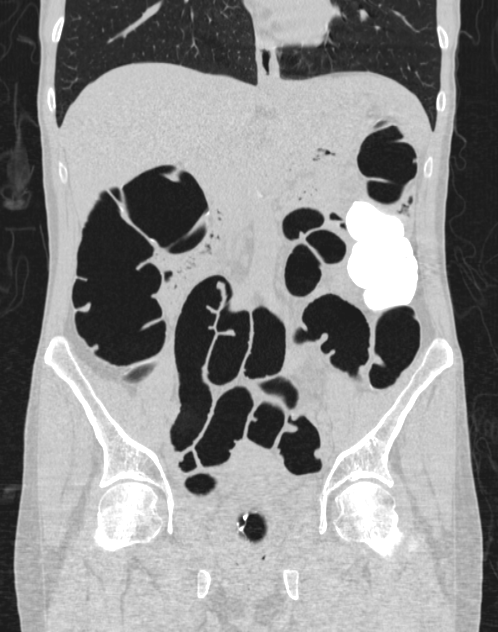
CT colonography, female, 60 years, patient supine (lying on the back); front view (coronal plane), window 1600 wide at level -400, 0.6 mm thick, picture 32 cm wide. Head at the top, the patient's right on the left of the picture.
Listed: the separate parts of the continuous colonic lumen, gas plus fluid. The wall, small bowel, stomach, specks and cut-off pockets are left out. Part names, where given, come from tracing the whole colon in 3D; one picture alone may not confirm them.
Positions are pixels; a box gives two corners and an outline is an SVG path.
Colon lumen: 9 pieces.
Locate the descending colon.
On the patient's left, outline M391 126L401 135L393 141L406 143L412 148L415 157L411 162L416 167L414 176L402 185L398 198L386 203L369 194L368 183L391 181L366 176L359 167L358 156L367 137Z, 2.6 cm wide, filled with gas.
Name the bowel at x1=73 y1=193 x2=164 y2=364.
Ascending colon near the cecum, 3.9 cm wide, filled with gas.
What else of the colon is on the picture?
Right colic (hepatic) flexure, on the patient's right, x1=123 y1=167 x2=206 y2=252, 3.8 cm wide, gas-filled, no fluid.
Rectum, near the midline, x1=244 y1=515 x2=264 y2=540, 1.2 cm wide, filled with gas.
Sigmoid colon, near the midline, outline M275 379H278L279 381H285L295 390L296 399L292 406H289L287 404L285 396L283 394L279 392H269L268 390L262 387L263 384Z, 0.9 cm wide, gas-filled, no fluid.
Sigmoid colon, on the patient's left, x1=278 y1=417 x2=320 y2=474, 2.0 cm wide, no fluid.
Sigmoid colon near the descending colon, on the patient's left, outline M329 294L359 310L367 323V358L358 365L355 374L331 362L336 352L334 348L328 352L322 350V344L329 337L326 331L314 340L306 338L297 341L296 338L300 330H308L303 320L305 309L319 297Z, 2.6 cm wide, gas only.
Transverse colon, on the patient's left, x1=346 y1=202 x2=416 y2=309, 4.0 cm wide, fluid-filled, almost no gas, contrast-tagged, about 1610 HU.
Sigmoid-descending junction, on the patient's left, x1=370 y1=306 x2=419 y2=388, 2.8 cm wide, filled with gas.